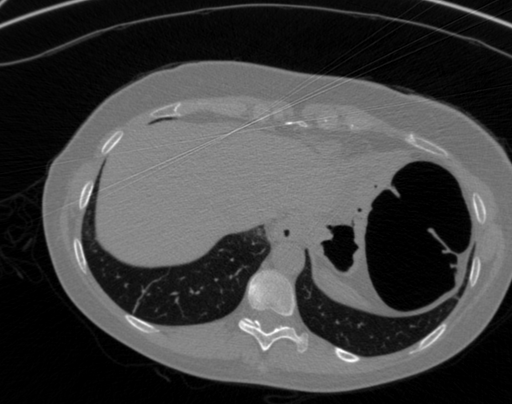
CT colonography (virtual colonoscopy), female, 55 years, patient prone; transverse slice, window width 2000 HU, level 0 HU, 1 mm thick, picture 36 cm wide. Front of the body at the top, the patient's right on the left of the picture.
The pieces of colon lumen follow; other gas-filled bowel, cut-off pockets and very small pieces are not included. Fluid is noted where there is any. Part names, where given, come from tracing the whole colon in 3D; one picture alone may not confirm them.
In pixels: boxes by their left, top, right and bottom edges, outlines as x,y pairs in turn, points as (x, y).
The slice lies about 21 cm above the top of the iliac crests. The open lumen of the colon shows in one place.
1. Colonic loop, on the patient's left: (l=366, t=162, r=470, b=310); 5.3 cm wide.
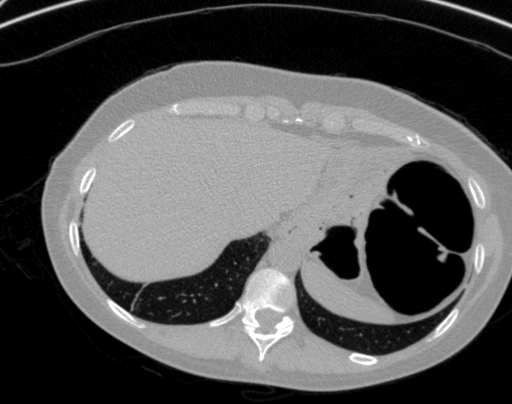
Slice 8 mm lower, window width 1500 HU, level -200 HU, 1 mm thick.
Colon lumen: one piece.
1. Colonic loop, on the patient's left: (l=365, t=161, r=472, b=314); 4.8 cm wide.
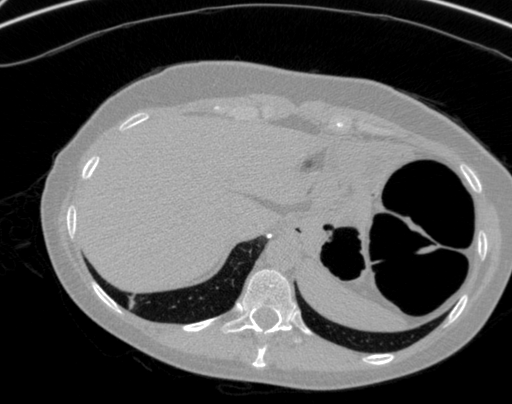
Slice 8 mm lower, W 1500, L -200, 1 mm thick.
The open lumen of the colon shows in 2 places.
1. Colonic loop, on the patient's left: outline (378,214,397,218,410,231,432,243,419,247,416,255,445,249,465,257,467,269,462,282,430,311,419,315,407,313,379,289,372,266,384,260,372,260,370,254,370,232); 4.1 cm wide.
2. Colonic loop, on the patient's left: (l=382, t=161, r=473, b=247); 4.3 cm wide.